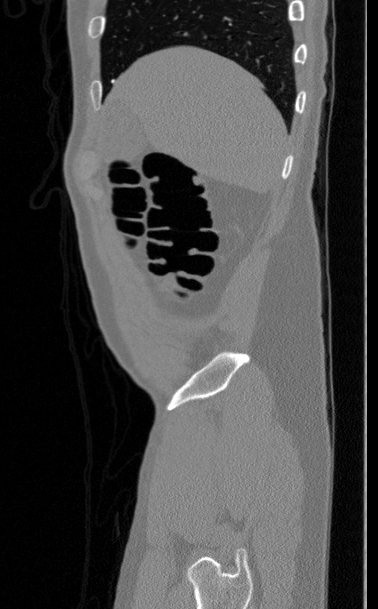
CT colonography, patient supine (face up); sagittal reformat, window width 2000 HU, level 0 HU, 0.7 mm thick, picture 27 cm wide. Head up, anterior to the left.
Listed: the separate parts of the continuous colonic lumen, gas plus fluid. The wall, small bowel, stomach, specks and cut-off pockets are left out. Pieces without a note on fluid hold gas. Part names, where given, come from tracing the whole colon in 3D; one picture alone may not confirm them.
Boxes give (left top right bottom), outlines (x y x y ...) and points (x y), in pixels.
The plane lies 12 cm right of the midline. The open lumen of the colon shows in 5 places.
1. Transverse colon: (109 162 139 183); 1.2 cm wide.
2. Transverse colon: (113 188 146 217); 1.9 cm wide.
3. Transverse colon: (117 219 143 235); 0.9 cm wide.
4. Hepatic flexure running into the ascending colon: (143 153 217 275); 2.9 cm wide.
5. Cecum-ascending junction: (178 277 201 290); 0.7 cm wide.